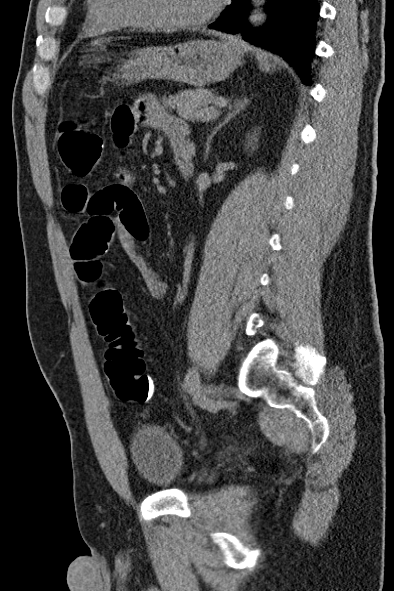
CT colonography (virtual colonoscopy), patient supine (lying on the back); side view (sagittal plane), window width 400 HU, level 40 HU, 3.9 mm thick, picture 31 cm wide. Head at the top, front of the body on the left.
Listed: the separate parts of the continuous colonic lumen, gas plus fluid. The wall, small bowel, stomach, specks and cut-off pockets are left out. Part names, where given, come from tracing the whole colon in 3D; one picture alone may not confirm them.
Pixels: a box is [left, top, right, bottom], an outline [x, y, x, y, ...], a point [x, y].
The plane lies 4 cm left of the midline. Colon lumen: 5 pieces.
Transverse colon at [59, 134, 101, 166]: 2.3 cm wide, filled with gas. Sigmoid colon at [71, 217, 112, 258]: 2.1 cm wide, no fluid. Sigmoid colon at [75, 262, 100, 280]: 1.4 cm wide, gas-filled, no fluid. Sigmoid colon at [91, 291, 128, 340]: 2.2 cm wide, filled with gas. Sigmoid colon at outline [127, 334, 131, 335, 128, 340, 133, 343, 131, 348, 140, 352, 135, 356, 135, 359, 143, 363, 141, 372, 134, 372, 131, 375, 135, 382, 144, 376, 147, 380, 146, 396, 143, 399, 133, 396, 120, 396, 105, 370, 106, 364, 113, 363, 115, 360, 113, 356, 107, 357, 106, 352, 110, 349, 123, 350, 126, 347, 124, 345, 126, 341, 111, 344]: 1.8 cm wide, gas, with bright residue at its wall.